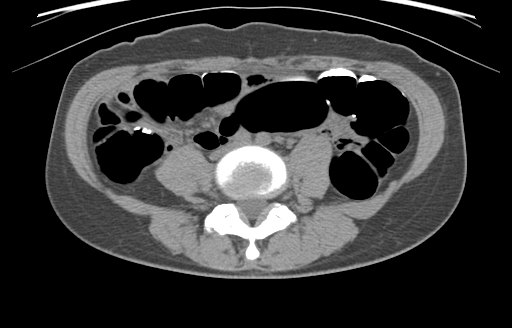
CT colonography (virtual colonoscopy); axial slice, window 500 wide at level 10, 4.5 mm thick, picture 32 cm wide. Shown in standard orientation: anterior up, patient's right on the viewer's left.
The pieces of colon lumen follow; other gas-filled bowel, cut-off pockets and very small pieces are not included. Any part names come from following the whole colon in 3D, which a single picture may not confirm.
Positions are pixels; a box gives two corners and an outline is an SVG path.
Position: prone, as the fluid layers on the anterior side.
Level: about 1 cm above the iliac crests. The open lumen of the colon shows in 7 places.
1. Ascending colon, on the patient's right: outline M140 129V132L144 129L149 130L151 136L159 139L160 152L152 160L142 165L131 179L117 180L112 176L113 174L117 176L116 172L122 167L101 154L103 148L101 145L121 132L127 134L130 140L135 143L136 131Z; 1.8 cm wide; a little fluid, tagged (540 HU), up to 4 mm deep, fluid at x1=140 y1=129 x2=150 y2=135.
2. Transverse colon, on the patient's right: outline M223 71H230L237 77L236 92L224 100L207 103L186 117L158 114L140 104L135 97L136 87L145 81L163 84L168 93L171 80L180 76H196L205 96L207 89L204 77L222 74Z; 2.1 cm wide; filled with gas.
3. Sigmoid colon, near the midline: x1=238 y1=78 x2=325 y2=130; 3.0 cm wide; under 5% fluid, contrast-tagged, about 220 HU, up to 3 mm deep, fluid at x1=287 y1=78 x2=308 y2=82.
4. Transverse colon, on the patient's left: outline M332 69L347 70L357 78L372 76L388 84L405 99L406 114L383 130L359 132L353 126L358 122L357 114L339 111L321 84V74Z; 2.9 cm wide; fluid fills about 10%, tagged bright, near 880 HU, fluid at x1=320 y1=69 x2=378 y2=83.
5. Descending colon, on the patient's left: x1=337 y1=152 x2=376 y2=197; 2.1 cm wide; gas-filled, no fluid.
6. Descending colon, on the patient's left: outline M372 143L377 144L389 154L392 159L389 163L380 166L375 163L363 151L367 150L368 146Z; 1.0 cm wide; filled with gas.
7. Descending colon, on the patient's left: x1=380 y1=129 x2=407 y2=151; 1.3 cm wide; no fluid.